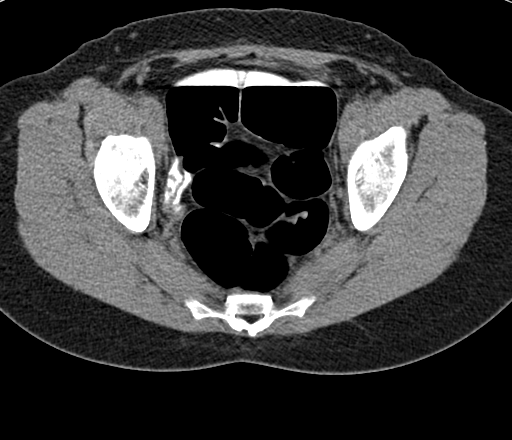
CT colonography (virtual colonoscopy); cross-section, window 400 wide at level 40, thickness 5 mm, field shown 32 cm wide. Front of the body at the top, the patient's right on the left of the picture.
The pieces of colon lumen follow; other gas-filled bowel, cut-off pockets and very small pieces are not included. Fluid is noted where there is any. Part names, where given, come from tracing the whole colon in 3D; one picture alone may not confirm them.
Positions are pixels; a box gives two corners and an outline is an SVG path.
The fluid lies against the front wall of the bowel, so the patient is prone.
Height: about 10 cm below the top of the iliac crests. Colon lumen: 6 pieces.
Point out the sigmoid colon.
Across the midline, x1=168 y1=70 x2=334 y2=169, 3.9 cm wide, fluid fills about 15%, contrast-tagged, about 350 HU, up to 12 mm deep, fluid at x1=172 y1=70 x2=328 y2=89; near the midline, x1=194 y1=173 x2=282 y2=223, 2.4 cm wide; on the patient's left, x1=273 y1=152 x2=329 y2=196, 2.2 cm wide; on the patient's left, outline M315 201L324 205L327 217L324 232L318 242L306 251L296 252L276 241L274 234L277 230L286 227L295 228L299 221L305 222L310 215L307 207L296 208L292 211H288V208L293 204L299 206Z, 1.6 cm wide.
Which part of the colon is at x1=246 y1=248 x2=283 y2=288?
Rectum near the sigmoid colon, 1.9 cm wide.
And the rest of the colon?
Upper rectum or lowest sigmoid colon, x1=182 y1=211 x2=249 y2=285, 3.2 cm wide.